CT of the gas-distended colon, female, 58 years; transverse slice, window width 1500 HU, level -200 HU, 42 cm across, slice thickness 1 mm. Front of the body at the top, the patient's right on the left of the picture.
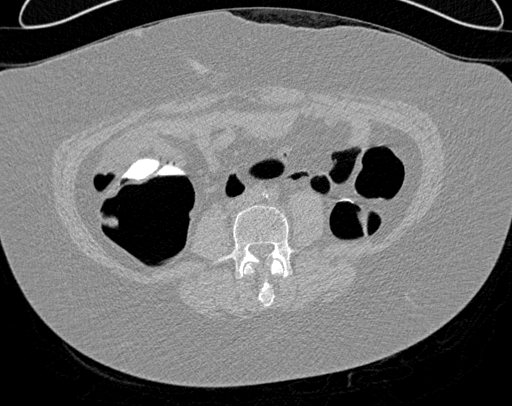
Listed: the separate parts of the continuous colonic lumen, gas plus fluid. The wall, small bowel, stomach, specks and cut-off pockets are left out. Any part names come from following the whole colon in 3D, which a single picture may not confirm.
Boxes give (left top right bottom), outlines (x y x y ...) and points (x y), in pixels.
Position: prone, as the fluid layers on the anterior side.
Level: about 3 cm above the top of the iliac crests. 5 separate pieces of colon lumen.
1. Colonic loop, on the patient's right: (101 159 194 264); 5.7 cm wide; 10% of it is fluid, contrast-tagged, about 960 HU, up to 17 mm deep, fluid at (123 159 185 179).
2. Colonic loop, near the midline: (251 160 283 178); 1.3 cm wide; gas only.
3. Colonic loop, on the patient's left: (330 202 362 238); 2.3 cm wide; gas-filled; some tagged residue lies along the wall.
4. Colonic loop, on the patient's left: (355 147 403 198); 3.5 cm wide; filled with gas.
5. Colonic loop, on the patient's left: (368 212 380 234); 0.9 cm wide; no fluid.